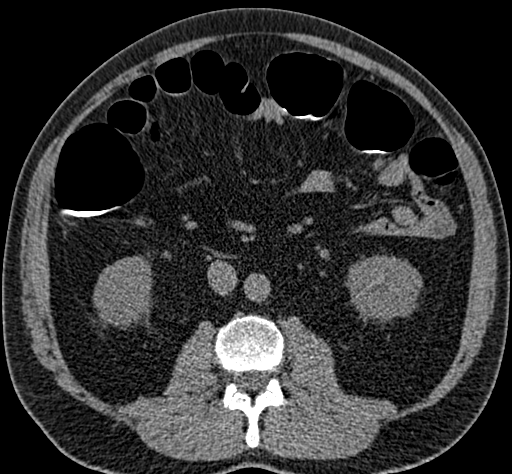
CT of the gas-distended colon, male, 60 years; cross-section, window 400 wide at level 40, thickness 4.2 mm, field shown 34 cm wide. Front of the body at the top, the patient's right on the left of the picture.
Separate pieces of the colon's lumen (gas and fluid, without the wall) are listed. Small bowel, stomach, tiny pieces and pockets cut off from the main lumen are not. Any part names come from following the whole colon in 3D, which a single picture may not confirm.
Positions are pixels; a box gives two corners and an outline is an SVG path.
The fluid lies against the posterior wall of the bowel, so the patient is supine.
Height: about 6 cm above the top of the iliac crests. 4 separate pieces of colon lumen.
Loop of colon, on the patient's right, at x1=57 y1=125 x2=141 y2=215: 4.3 cm wide, about 5% fluid, tagged bright, near 820 HU, up to 7 mm deep, fluid at x1=64 y1=206 x2=107 y2=215. Loop of colon, on the patient's left, at x1=268 y1=54 x2=341 y2=119: 4.0 cm wide, under 5% fluid, contrast-tagged, about 250 HU, up to 6 mm deep, fluid at x1=298 y1=111 x2=319 y2=119. Loop of colon, on the patient's left, at x1=346 y1=83 x2=412 y2=149: 3.3 cm wide, gas-filled; some tagged residue lies along the wall. Loop of colon, on the patient's left, at x1=415 y1=139 x2=455 y2=173: 2.2 cm wide, filled with gas.